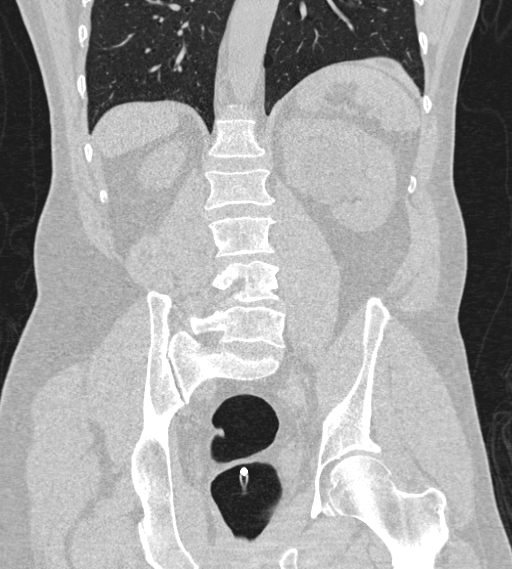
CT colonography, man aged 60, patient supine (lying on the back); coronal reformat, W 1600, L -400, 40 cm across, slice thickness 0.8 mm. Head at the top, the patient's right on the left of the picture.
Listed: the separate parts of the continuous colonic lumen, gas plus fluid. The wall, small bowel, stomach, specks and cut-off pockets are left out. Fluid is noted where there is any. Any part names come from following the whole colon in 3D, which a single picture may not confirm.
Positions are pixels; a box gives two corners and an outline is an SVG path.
Colon lumen: 2 pieces.
1. Loop of colon, near the midline: x1=211 y1=463 x2=280 y2=538; 4.3 cm wide; gas-filled; some tagged residue lies along the wall.
2. Loop of colon, near the midline: x1=212 y1=395 x2=278 y2=461; 4.2 cm wide.